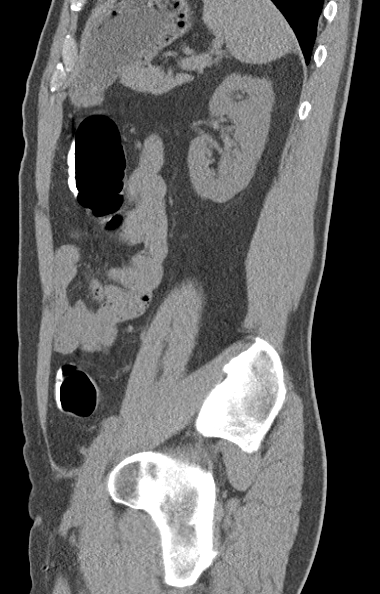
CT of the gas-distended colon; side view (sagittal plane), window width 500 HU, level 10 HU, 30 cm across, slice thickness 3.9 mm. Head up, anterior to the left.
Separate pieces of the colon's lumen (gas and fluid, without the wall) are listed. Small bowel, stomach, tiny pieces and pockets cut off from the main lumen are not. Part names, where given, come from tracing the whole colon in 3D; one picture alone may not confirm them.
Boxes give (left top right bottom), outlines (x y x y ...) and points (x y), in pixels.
Position: prone, as the fluid layers on the front side.
The plane lies 7 cm left of the midline. The open lumen of the colon shows in 2 places.
1. Sigmoid colon: (56 371 94 414); 2.6 cm wide; about 15% fluid, tagged bright, near 540 HU, up to 7 mm deep, fluid at (56 371 64 406).
2. Transverse colon: (68 116 124 214); 4.3 cm wide; fluid fills about 10%, tagged (940 HU), fluid at (68 139 81 195).